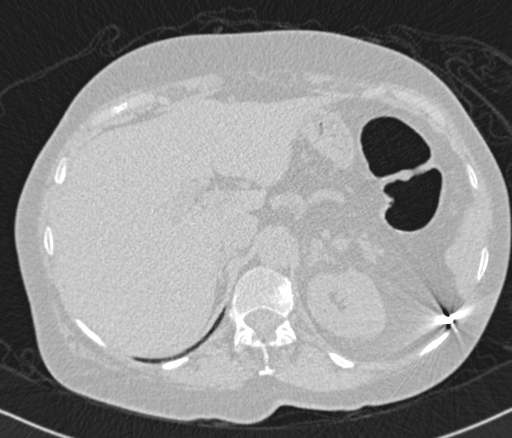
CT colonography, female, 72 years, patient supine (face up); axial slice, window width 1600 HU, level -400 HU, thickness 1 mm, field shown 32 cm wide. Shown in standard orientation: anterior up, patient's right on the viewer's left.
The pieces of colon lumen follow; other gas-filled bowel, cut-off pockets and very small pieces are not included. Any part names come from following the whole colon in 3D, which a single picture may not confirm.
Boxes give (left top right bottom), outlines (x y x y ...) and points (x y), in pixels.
Height: about 15 cm above the iliac crests. Colon lumen: 2 pieces.
Colonic loop, on the patient's left, at (361 117 429 176): 3.3 cm wide, gas only. Colonic loop, on the patient's left, at (384 169 440 230): 2.6 cm wide, gas only.